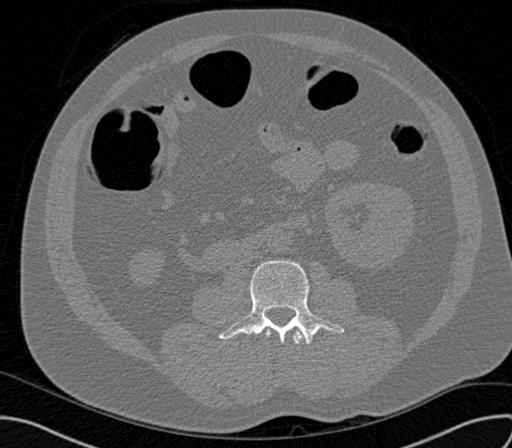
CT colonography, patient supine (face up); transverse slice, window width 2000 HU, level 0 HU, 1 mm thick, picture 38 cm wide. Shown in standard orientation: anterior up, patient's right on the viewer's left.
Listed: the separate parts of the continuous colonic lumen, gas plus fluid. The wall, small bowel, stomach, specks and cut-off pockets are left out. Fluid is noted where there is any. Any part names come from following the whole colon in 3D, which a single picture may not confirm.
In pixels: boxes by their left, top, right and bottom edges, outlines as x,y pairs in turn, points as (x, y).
Level: about 5 cm above the top of the iliac crests. The open lumen of the colon shows in 4 places.
| Part | Side | Place | Width |
| --- | --- | --- | --- |
| ascending colon near the cecum | on the patient's right | (l=92, t=111, r=159, b=189) | 4.2 cm |
| transverse colon | on the patient's right | (l=190, t=51, r=250, b=106) | 3.8 cm |
| transverse colon | on the patient's left | (l=309, t=71, r=357, b=109) | 2.4 cm |
| descending colon | on the patient's left | (l=392, t=127, r=422, b=152) | 1.8 cm |
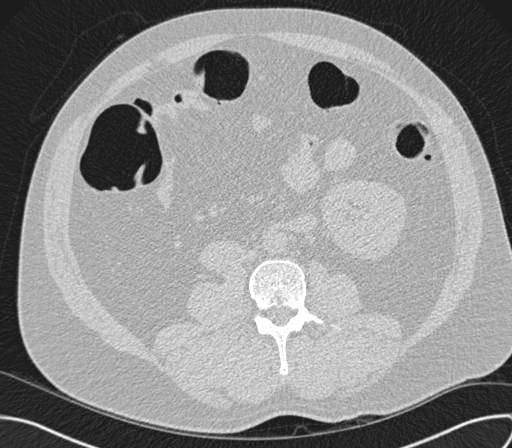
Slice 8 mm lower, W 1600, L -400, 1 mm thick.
4 separate pieces of colon lumen.
| Part | Side | Place | Width |
| --- | --- | --- | --- |
| cecum-ascending junction | on the patient's right | (l=80, t=105, r=161, b=189) | 4.2 cm |
| transverse colon | on the patient's right | (l=195, t=51, r=247, b=99) | 3.1 cm |
| transverse colon | on the patient's left | (l=309, t=62, r=358, b=107) | 2.7 cm |
| descending colon | on the patient's left | (l=396, t=125, r=423, b=156) | 1.9 cm |
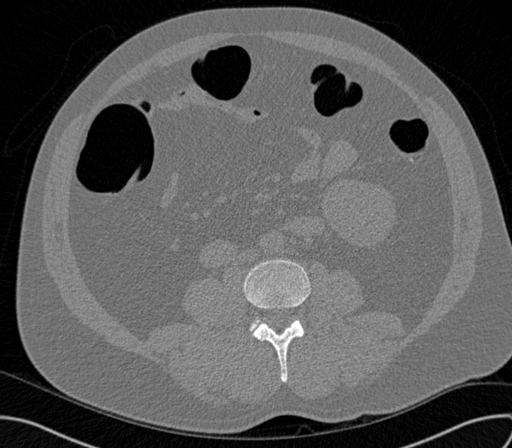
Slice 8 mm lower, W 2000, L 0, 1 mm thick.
4 separate pieces of colon lumen.
| Part | Side | Place | Width |
| --- | --- | --- | --- |
| cecum-ascending junction | on the patient's right | (l=77, t=104, r=153, b=191) | 4.8 cm |
| transverse colon | on the patient's right | (l=192, t=46, r=250, b=99) | 3.4 cm |
| transverse colon | on the patient's left | outline (321,65,332,66,335,69,335,74,343,76,345,93,352,83,357,84,361,89,359,100,353,105,344,106,329,115,324,115,318,111,315,105,315,92,326,79,321,78,314,83,311,77,314,70) | 2.3 cm |
| descending colon | on the patient's left | (l=390, t=119, r=427, b=152) | 2.3 cm |